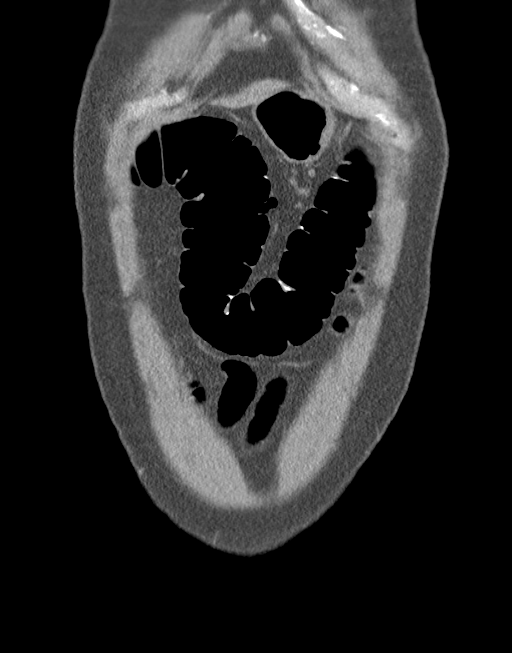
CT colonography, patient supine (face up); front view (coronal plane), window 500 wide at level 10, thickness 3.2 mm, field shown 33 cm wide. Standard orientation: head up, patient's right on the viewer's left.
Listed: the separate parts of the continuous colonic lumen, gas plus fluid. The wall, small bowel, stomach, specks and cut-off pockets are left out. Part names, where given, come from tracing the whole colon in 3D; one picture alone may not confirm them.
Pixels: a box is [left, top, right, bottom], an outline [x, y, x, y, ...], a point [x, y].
Colon lumen: 2 pieces.
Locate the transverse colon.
Across the midline, outline [197, 119, 227, 122, 234, 129, 230, 142, 240, 136, 248, 149, 254, 147, 268, 184, 259, 204, 275, 201, 255, 212, 266, 218, 267, 230, 253, 264, 240, 261, 249, 272, 235, 292, 224, 293, 223, 316, 242, 295, 256, 312, 251, 293, 265, 280, 285, 295, 297, 292, 280, 276, 291, 251, 289, 238, 297, 231, 313, 234, 302, 224, 307, 212, 331, 214, 316, 200, 331, 180, 352, 183, 341, 173, 345, 166, 358, 162, 367, 172, 372, 194, 367, 222, 360, 244, 353, 246, 352, 265, 343, 267, 340, 289, 328, 291, 331, 304, 318, 329, 299, 342, 286, 337, 275, 354, 224, 350, 201, 335, 184, 310, 182, 256, 192, 250, 184, 233, 196, 227, 184, 224, 182, 214, 206, 192, 185, 196, 178, 188, 189, 166, 168, 179, 164, 132], 4.1 cm wide, gas-filled; some tagged residue lies along the wall.
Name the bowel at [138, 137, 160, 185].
Hepatic flexure, 1.4 cm wide, filled with gas.